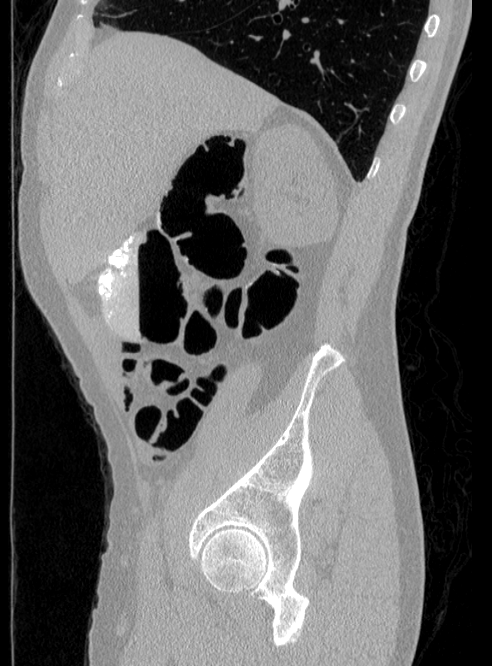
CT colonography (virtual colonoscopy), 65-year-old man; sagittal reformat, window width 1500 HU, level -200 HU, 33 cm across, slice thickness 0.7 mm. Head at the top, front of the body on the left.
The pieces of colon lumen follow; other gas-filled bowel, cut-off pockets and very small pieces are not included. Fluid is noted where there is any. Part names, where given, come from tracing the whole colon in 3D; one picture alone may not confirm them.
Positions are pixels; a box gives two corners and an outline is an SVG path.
Position: prone (lying on the front), as the fluid layers on the front side.
The plane lies 7 cm right of the midline. Colon lumen: 6 pieces.
Cecum at x1=97 y1=230 x2=186 y2=342: 5.0 cm wide, fluid fills about 45%, tagged bright, near 250 HU, up to 29 mm deep, fluid at x1=97 y1=246 x2=140 y2=336. Transverse colon running into the hepatic flexure at outline M215 136L229 137L224 142L229 147L234 148L237 140L244 145L242 175L230 191L232 197L206 193L203 199L206 216L224 214L242 237L239 246L246 254L238 274L232 277L211 276L189 263L177 241L191 237V230L171 236L162 228L161 205L173 189L178 172L197 148L201 146L208 152L206 141L209 143Z: 3.4 cm wide. Ascending colon near the cecum at x1=205 y1=288 x2=221 y2=315: 1.0 cm wide. Ascending colon at x1=225 y1=289 x2=240 y2=327: 0.9 cm wide. Ascending colon at outline M266 271L283 278L280 271L292 278L297 283V287L294 288L295 298L281 321L270 328H266L258 321L259 333L245 337L243 336L245 313L250 305L248 290Z: 2.9 cm wide. Ascending colon at x1=266 y1=251 x2=289 y2=263: 0.8 cm wide.